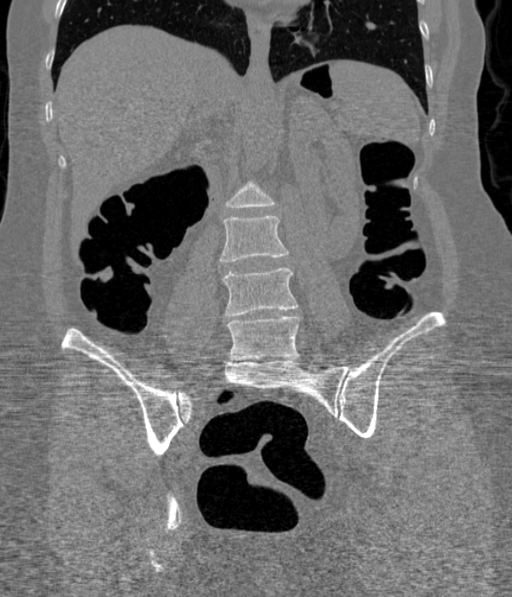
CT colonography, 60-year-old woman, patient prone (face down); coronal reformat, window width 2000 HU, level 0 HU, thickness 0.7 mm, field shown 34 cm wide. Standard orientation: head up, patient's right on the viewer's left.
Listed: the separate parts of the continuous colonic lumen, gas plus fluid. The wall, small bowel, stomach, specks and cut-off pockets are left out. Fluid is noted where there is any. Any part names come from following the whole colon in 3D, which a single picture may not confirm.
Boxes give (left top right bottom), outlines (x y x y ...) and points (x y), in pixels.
5 separate pieces of colon lumen.
1. Hepatic flexure running into the ascending colon, on the patient's right: outline (195 165 207 182 207 204 200 219 185 228 178 245 164 258 157 257 148 241 135 247 150 259 147 266 124 256 131 272 142 274 149 281 142 284 150 299 145 324 138 331 109 327 98 319 95 308 88 309 81 297 84 279 98 279 105 284 114 277 111 265 86 272 80 248 84 240 93 238 89 223 97 216 108 222 101 207 113 196 120 198 125 214 130 216 135 204 126 200 124 192 151 178); 4.1 cm wide.
2. Rectum, near the midline: (197 465 297 531); 3.7 cm wide.
3. Sigmoid colon near the rectum, across the midline: outline (266 401 289 407 304 419 307 435 302 448 322 475 321 495 311 497 272 473 262 455 262 449 273 438 269 432 262 433 248 451 209 456 201 449 200 437 211 419); 2.7 cm wide.
4. Descending colon, on the patient's left: outline (414 249 420 249 424 255 424 267 418 276 403 279 390 270 386 272 389 276 376 275 385 281 385 290 392 290 395 285 403 288 411 301 410 308 406 311 407 302 390 318 369 315 359 309 350 292 350 280 360 271 361 266 366 261 381 261); 2.2 cm wide.
5. Descending colon running into the splenic flexure, on the patient's left: (360 141 416 253); 2.6 cm wide.